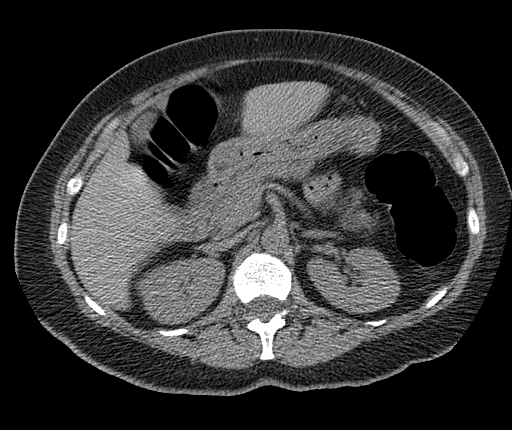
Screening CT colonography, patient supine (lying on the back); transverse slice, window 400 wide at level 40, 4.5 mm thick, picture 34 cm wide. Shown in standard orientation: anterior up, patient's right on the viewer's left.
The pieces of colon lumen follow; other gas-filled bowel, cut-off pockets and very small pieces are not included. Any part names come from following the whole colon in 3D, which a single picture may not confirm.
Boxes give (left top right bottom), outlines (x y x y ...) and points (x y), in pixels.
Height: about 10 cm above the top of the iliac crests. 3 separate pieces of colon lumen.
1. Hepatic flexure, on the patient's right: outline (163 124 168 124 171 126 186 143 186 146 182 150 176 153 171 153 165 150 157 143 154 138 154 135 157 129); 1.5 cm wide; gas-filled, no fluid.
2. Hepatic flexure, on the patient's right: (170 87 214 138); 2.8 cm wide; no fluid.
3. Splenic flexure, on the patient's left: outline (405 152 425 160 423 173 433 178 428 188 441 194 454 214 454 225 447 224 445 228 455 237 446 255 416 258 402 251 397 243 394 203 381 199 367 185 367 172 374 161); 3.6 cm wide; gas-filled, no fluid.